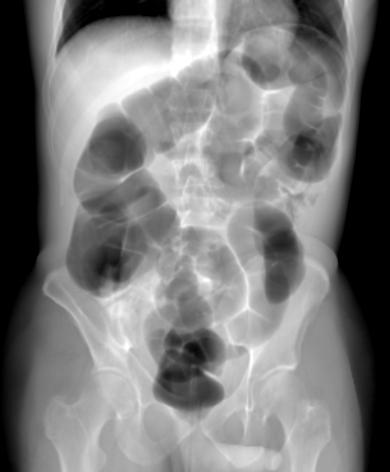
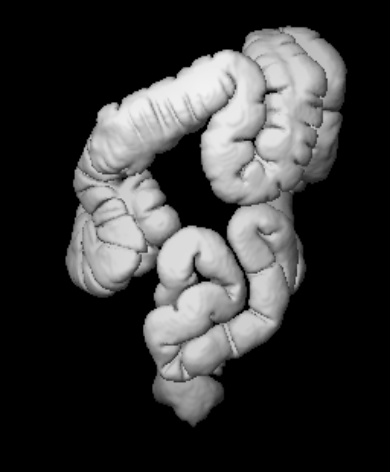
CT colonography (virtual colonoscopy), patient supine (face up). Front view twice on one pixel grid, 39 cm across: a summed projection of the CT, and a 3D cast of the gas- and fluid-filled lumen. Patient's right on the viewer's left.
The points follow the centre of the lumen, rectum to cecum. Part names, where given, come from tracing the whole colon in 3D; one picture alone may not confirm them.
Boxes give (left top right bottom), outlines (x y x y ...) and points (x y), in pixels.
Rectum: (190 417), (171 388), (187 372), (200 360).
Rectosigmoid region: (200 360), (196 346), (188 334).
Sigmoid colon: (188 334), (187 310), (175 286), (180 250), (211 252), (232 282), (218 305), (191 317), (159 329), (169 357), (198 364), (221 345), (252 326), (267 295), (255 260), (244 226), (271 224), (281 249).
Sigmoid-descending junction: (281 249), (278 286), (284 265), (285 250).
Descending colon: (285 250), (272 223), (272 191), (293 159), (307 163), (319 145), (305 116), (327 90), (328 81).
Left colic (splenic) flexure: (328 81), (302 60), (269 54).
Transverse colon: (269 54), (269 62), (293 82), (289 119), (281 156), (254 185), (224 174), (224 134), (244 100), (229 68), (198 89), (165 111), (136 136).
Hepatic flexure: (136 136), (111 140), (109 158).
Ascending colon: (109 158), (107 194), (124 220), (124 239).
Upper cecum or lowest ascending colon: (124 239), (103 262).
Cecum: (103 262), (94 247), (96 240).
The colon measures 207 cm along its middle. Lumen volume: 3,000 mL gas, 290 mL fluid. Widest in the cecum, 5.0 cm. The splenic flexure is 19 cm and the hepatic flexure 11 cm above the iliac crests. The sigmoid colon loops up to 3 cm above the iliac crests.